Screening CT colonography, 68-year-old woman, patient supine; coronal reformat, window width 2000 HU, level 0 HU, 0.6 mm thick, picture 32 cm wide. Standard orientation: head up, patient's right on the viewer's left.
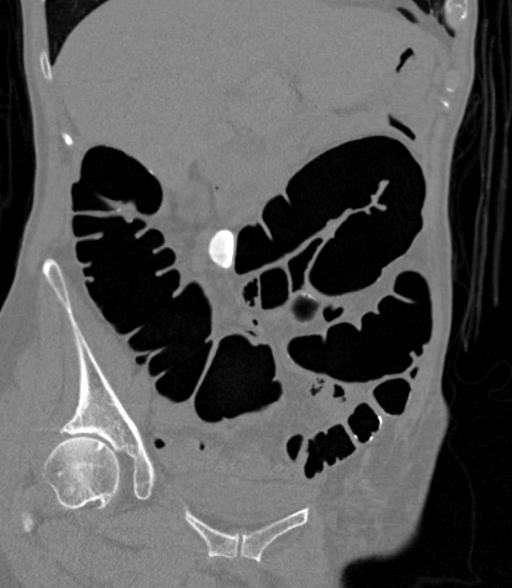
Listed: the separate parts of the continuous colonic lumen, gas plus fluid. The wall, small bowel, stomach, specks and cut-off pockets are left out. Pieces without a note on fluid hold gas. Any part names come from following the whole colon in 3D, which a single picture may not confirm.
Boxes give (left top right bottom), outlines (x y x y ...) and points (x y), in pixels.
The open lumen of the colon shows in 10 places.
1. Right colic (hepatic) flexure, on the patient's right: (72 146 161 213); 3.0 cm wide.
2. Ascending colon near the cecum, on the patient's right: outline (76 215 141 220 135 239 155 229 163 241 151 253 173 252 173 262 154 272 161 277 176 270 171 297 191 283 200 288 210 311 203 341 211 344 186 399 176 401 158 390 166 369 150 372 150 361 166 347 134 349 130 338 143 325 119 332 90 295 86 283 95 278 84 269 92 261 81 262 76 246 99 240 104 232 75 235); 4.0 cm wide.
3. Cecum, near the midline: (195 336 280 420); 4.0 cm wide.
4. Transverse colon, on the patient's left: outline (375 136 391 138 405 147 420 168 424 195 419 230 402 254 382 266 373 282 360 289 327 294 313 285 310 273 323 247 350 215 360 211 369 215 371 208 388 208 378 203 390 182 388 178 377 183 369 203 345 208 271 262 239 273 234 263 223 267 211 259 209 242 220 229 227 229 237 238 243 228 258 224 272 241 263 211 277 196 291 203 286 191 295 174 326 151); 3.8 cm wide; fluid fills about 5%, tagged bright, near 990 HU, fluid at (208 231 237 265).
5. Sigmoid colon, near the midline: (287 436 301 459); 0.7 cm wide.
6. Transverse colon, on the patient's left: outline (405 272 417 273 424 279 431 324 421 353 410 350 411 362 403 371 366 381 345 381 303 367 292 358 288 349 292 339 319 336 324 343 328 329 341 323 353 325 360 332 363 316 378 315 378 305 387 296 414 304 414 300 394 289 398 275); 3.4 cm wide.
7. Transverse colon, on the patient's left: (295 301 313 317); 0.8 cm wide.
8. Sigmoid colon, on the patient's left: outline (336 425 341 425 354 449 341 459 335 456 331 464 323 459 321 469 316 470 311 477 306 476 305 465 309 456 309 441 314 441 319 433 327 434 328 430); 1.6 cm wide.
9. Sigmoid colon, on the patient's left: outline (362 404 367 405 378 420 377 428 375 431 370 432 370 435 365 441 359 440 359 437 353 431 348 422 356 407); 1.6 cm wide; gas, with bright residue at its wall.
10. Sigmoid colon, on the patient's left: (374 379 409 414); 1.9 cm wide.